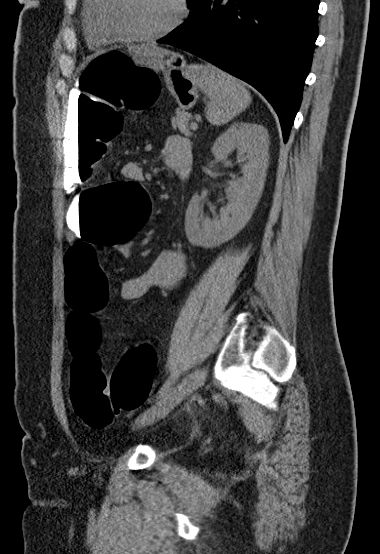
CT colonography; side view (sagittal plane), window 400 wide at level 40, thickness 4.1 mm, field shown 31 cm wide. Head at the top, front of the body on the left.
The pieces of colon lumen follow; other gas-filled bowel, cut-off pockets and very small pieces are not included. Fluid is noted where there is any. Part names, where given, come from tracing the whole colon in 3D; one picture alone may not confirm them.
In pixels: boxes by their left, top, right and bottom edges, outlines as x,y pairs in turn, points as (x, y).
Patient prone (face down): fluid settles along the front wall.
The plane lies 5 cm left of the midline. 6 separate pieces of colon lumen.
Transverse colon near the left colic (splenic) flexure at outline (114,52,129,59,135,67,150,71,156,77,159,91,149,104,136,108,123,97,116,98,118,105,81,87,81,96,117,113,121,127,106,140,93,138,95,143,102,144,103,151,89,164,85,177,65,180,65,170,70,168,65,164,64,150,70,93,95,59): 3.6 cm wide, fluid fills about 20%, tagged bright, near 850 HU, up to 15 mm deep, fluid at (l=64, t=80, r=81, b=180). Sigmoid colon at (l=65, t=245, r=106, b=309): 3.3 cm wide. Transverse colon at (l=67, t=182, r=146, b=244): 4.6 cm wide, 10% of it is fluid, contrast-tagged, about 660 HU, up to 12 mm deep, fluid at (l=67, t=194, r=81, b=236). Sigmoid colon at (l=67, t=314, r=97, b=351): 2.3 cm wide. Sigmoid colon at (l=72, t=360, r=110, b=426): 2.5 cm wide. Sigmoid colon near the descending colon at (l=111, t=347, r=154, b=408): 3.1 cm wide.